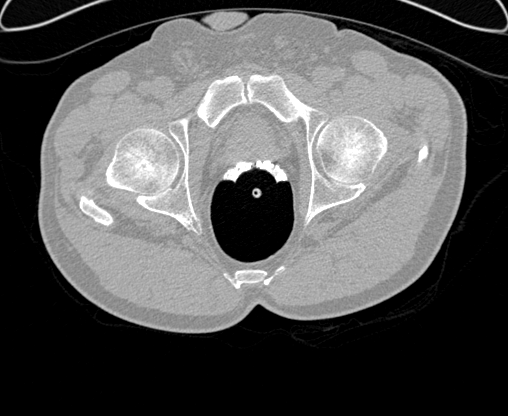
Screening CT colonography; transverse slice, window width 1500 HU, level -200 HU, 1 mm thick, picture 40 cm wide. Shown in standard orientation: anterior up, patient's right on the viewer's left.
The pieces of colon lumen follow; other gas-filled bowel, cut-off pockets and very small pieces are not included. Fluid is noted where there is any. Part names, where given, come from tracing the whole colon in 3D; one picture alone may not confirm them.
Pixels: a box is [left, top, right, bottom], an outline [x, y, x, y, ...], a point [x, y].
Position: prone (face down), as the fluid layers on the anterior side.
Height: about 15 cm below the top of the iliac crests. Colon lumen: one piece.
Rectum, near the midline, at [211, 160, 293, 261]: 6.4 cm wide, fluid fills about 10%, tagged (980 HU), fluid at [219, 160, 290, 183].